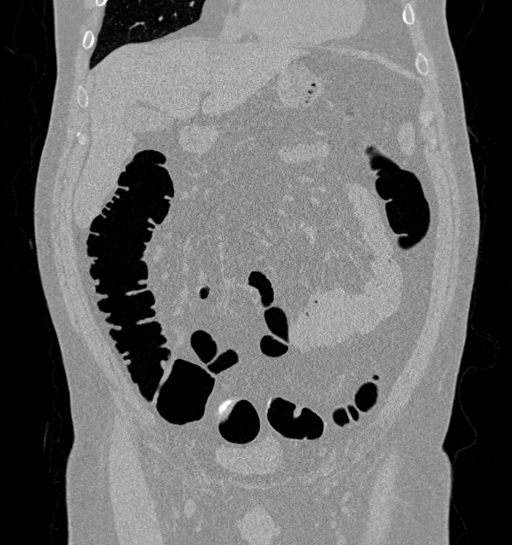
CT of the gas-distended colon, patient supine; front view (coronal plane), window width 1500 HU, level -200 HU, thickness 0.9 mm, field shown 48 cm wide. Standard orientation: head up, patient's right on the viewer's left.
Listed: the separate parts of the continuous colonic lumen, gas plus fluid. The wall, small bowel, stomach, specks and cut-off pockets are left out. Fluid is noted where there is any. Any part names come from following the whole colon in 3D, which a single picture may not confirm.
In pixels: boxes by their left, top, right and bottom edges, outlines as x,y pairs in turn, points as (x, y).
8 separate pieces of colon lumen.
1. Stretch from the right colic (hepatic) flexure to the upper cecum or lowest ascending colon, on the patient's right: outline (149,150,163,155,163,163,155,164,167,172,173,195,162,197,169,205,161,222,146,218,153,228,146,228,150,238,138,259,147,275,136,281,146,286,124,293,152,294,154,315,135,324,157,322,165,339,158,346,169,351,159,361,162,374,149,400,132,379,131,359,124,358,130,352,120,352,110,333,122,326,107,321,111,312,99,307,109,296,96,291,100,279,90,270,98,257,88,254,87,243,90,234,100,234,91,225,99,215,106,217,102,211,111,209,106,205,114,196,120,198,117,189,130,188,118,183,121,173,136,154); 4.3 cm wide.
2. Cecum, on the patient's right: (l=157, t=359, r=213, b=424); 4.3 cm wide.
3. Sigmoid colon, near the midline: (l=219, t=400, r=259, b=443); 3.0 cm wide.
4. Sigmoid colon, on the patient's left: outline (276,398,294,404,293,419,296,419,302,413,302,409,305,408,318,416,322,422,320,435,313,438,308,438,306,435,300,438,287,437,278,431,270,423,267,415,271,403); 2.3 cm wide.
5. Sigmoid colon, on the patient's left: (l=333, t=409, r=348, b=425); 1.2 cm wide.
6. Sigmoid colon, on the patient's left: (l=349, t=406, r=357, b=419); 0.6 cm wide.
7. Sigmoid colon, on the patient's left: (l=355, t=383, r=376, b=410); 1.8 cm wide.
8. Descending colon, on the patient's left: outline (377,155,389,160,399,169,412,173,427,203,427,228,419,240,407,247,400,245,399,239,409,235,406,232,396,233,387,216,386,204,393,199,382,198,376,187,380,176,377,173,381,169,374,169,371,162); 3.8 cm wide.